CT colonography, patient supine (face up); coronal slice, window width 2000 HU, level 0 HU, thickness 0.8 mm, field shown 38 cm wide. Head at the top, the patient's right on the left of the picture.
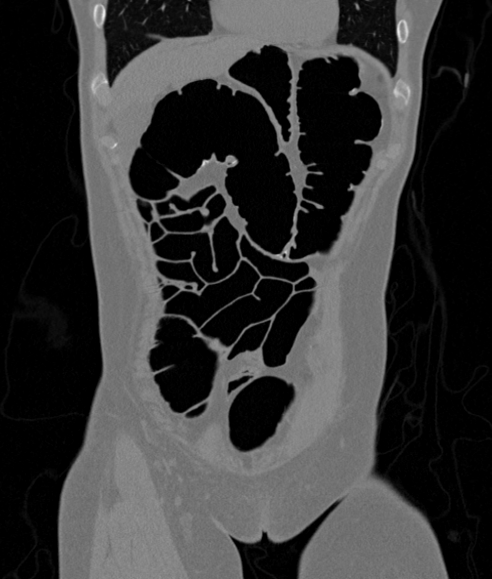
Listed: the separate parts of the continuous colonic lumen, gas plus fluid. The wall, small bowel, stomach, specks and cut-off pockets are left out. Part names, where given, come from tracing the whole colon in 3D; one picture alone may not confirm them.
In pixels: boxes by their left, top, right and bottom edges, outlines as x,y pairs in turn, points as (x, y).
The open lumen of the colon shows in 5 places.
Stretch from the transverse colon to the ascending colon, across the midline, at outline (206,79,215,81,217,90,223,85,231,90,232,96,240,91,258,100,275,131,277,150,273,155,281,153,287,160,289,170,284,174,291,177,296,202,291,235,277,253,251,238,246,229,248,221,228,193,227,169,239,162,232,154,221,161,212,152,188,176,166,167,178,181,162,198,146,198,133,189,131,164,142,147,141,138,152,122,158,102,174,91,181,95,184,86): 5.4 cm wide, gas-filled; some tagged residue lies along the wall. Cecum, on the patient's right, at (l=150, t=318, r=216, b=412): 3.4 cm wide, no fluid. Cecum, on the patient's right, at (l=187, t=405, r=204, b=415): 0.5 cm wide, filled with gas. Sigmoid colon, near the midline, at (l=229, t=376, r=293, b=450): 3.8 cm wide, no fluid. Transverse colon near the splenic flexure, on the patient's left, at outline (339,56,357,67,359,85,347,93,372,97,380,125,371,139,353,140,371,154,359,182,348,184,352,199,339,216,336,238,326,250,292,258,298,213,309,212,301,202,324,208,303,196,304,188,314,188,307,175,324,173,309,170,317,164,300,157,298,141,306,132,300,131,297,113,299,74,307,60,330,64,328,57): 4.6 cm wide, gas-filled, no fluid.